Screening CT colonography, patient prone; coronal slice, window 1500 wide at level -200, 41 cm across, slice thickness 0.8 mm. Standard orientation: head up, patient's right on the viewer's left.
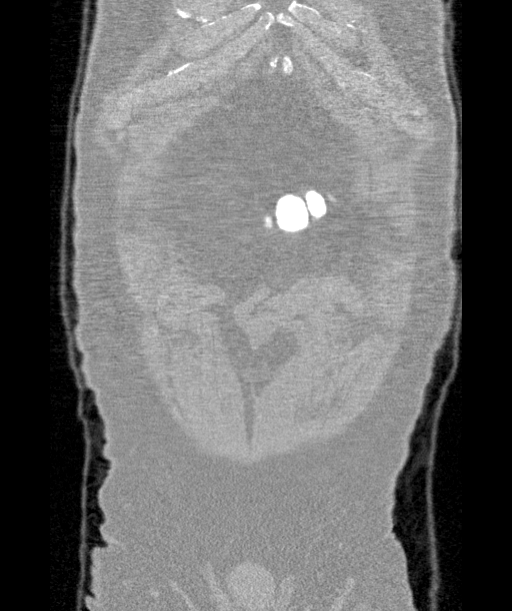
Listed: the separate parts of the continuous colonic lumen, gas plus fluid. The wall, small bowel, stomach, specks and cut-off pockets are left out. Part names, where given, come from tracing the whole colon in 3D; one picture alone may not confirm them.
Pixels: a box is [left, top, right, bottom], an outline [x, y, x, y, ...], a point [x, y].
The open lumen of the colon shows in one place.
1. Transverse colon, on the patient's left: [276, 191, 325, 231]; 2.7 cm wide; filled with fluid, tagged (840 HU).